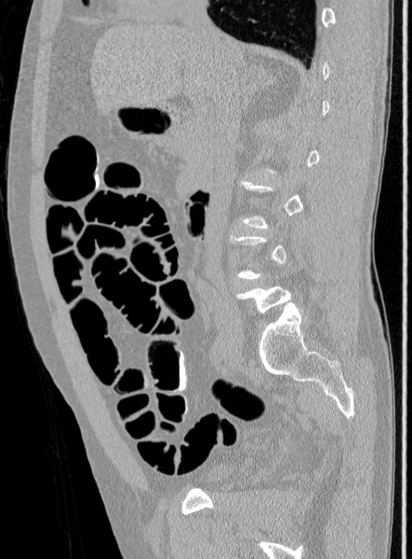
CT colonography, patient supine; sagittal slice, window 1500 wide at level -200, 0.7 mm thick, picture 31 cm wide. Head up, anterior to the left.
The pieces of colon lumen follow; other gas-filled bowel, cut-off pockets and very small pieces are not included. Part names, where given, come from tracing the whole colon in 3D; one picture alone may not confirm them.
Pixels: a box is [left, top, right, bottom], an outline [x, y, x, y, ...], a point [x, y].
The plane lies 3 cm right of the midline. 2 separate pieces of colon lumen.
Transverse colon at [45, 136, 99, 200]: 3.8 cm wide, about 5% fluid, contrast-tagged, about 560 HU, up to 5 mm deep, fluid at [93, 163, 99, 187]. Upper rectum or lowest sigmoid colon at outline [218, 380, 223, 381, 226, 385, 230, 385, 231, 388, 238, 387, 256, 396, 263, 408, 260, 414, 254, 418, 245, 419, 229, 412, 221, 404, 221, 400, 213, 391, 213, 386]: 2.0 cm wide, gas only.